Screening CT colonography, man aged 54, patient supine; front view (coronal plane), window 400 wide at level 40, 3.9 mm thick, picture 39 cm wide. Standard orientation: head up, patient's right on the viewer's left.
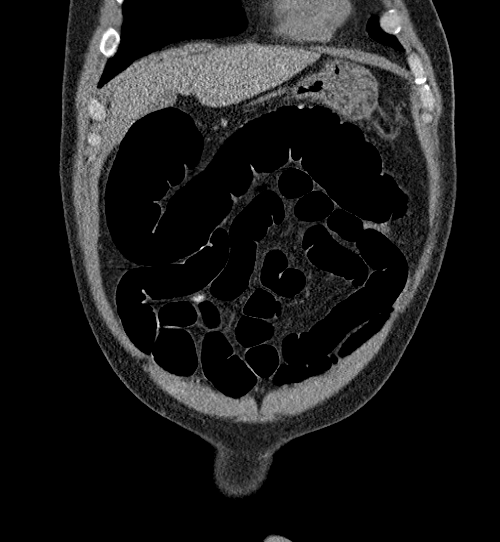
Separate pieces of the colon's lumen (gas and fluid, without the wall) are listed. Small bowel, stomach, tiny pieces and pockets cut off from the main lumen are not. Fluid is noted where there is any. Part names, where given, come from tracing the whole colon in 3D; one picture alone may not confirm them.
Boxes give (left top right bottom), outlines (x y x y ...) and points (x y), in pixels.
One piece of colon lumen.
Transverse colon running into the hepatic flexure, across the midline, at outline (288 109 322 109 339 126 355 127 362 137 358 146 370 144 379 158 377 175 390 178 402 196 401 212 394 215 393 207 379 221 341 206 304 167 304 156 293 157 288 143 286 159 272 169 256 169 247 161 244 189 226 189 227 209 195 250 159 263 140 262 123 251 112 232 106 196 121 143 133 125 174 110 190 120 200 138 196 160 184 160 182 177 173 183 166 177 166 190 151 200 158 206 149 232 154 235 173 198 204 176 239 132): 4.8 cm wide, gas, with bright residue at its wall.